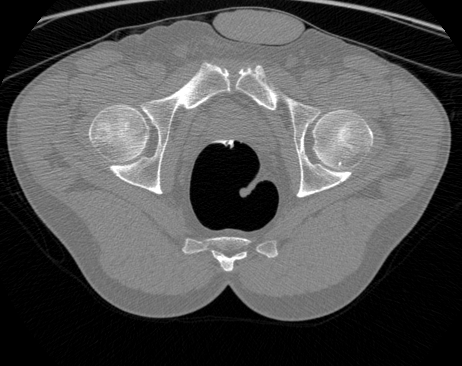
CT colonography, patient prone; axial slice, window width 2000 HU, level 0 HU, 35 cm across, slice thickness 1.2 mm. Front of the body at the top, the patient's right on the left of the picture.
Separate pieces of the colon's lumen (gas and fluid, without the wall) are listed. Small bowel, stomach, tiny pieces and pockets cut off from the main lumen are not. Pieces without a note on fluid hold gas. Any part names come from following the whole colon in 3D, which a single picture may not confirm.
Boxes give (left top right bottom), outlines (x y x y ...) and points (x y), in pixels.
Level: about 12 cm below the top of the iliac crests. The open lumen of the colon shows in one place.
1. Rectum, near the midline: (190 140 277 230); 4.0 cm wide; a little fluid, tagged (640 HU), up to 5 mm deep, fluid at (214 140 233 146).
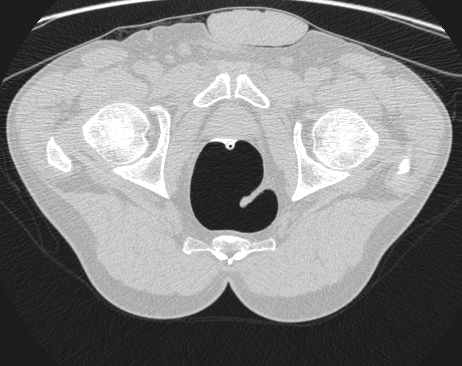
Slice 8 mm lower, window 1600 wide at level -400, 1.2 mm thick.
Colon lumen: one piece.
1. Rectum, near the midline: (190 138 277 231); 4.7 cm wide; a little fluid, contrast-tagged, about 640 HU, up to 6 mm deep, fluid at (209 138 235 145).
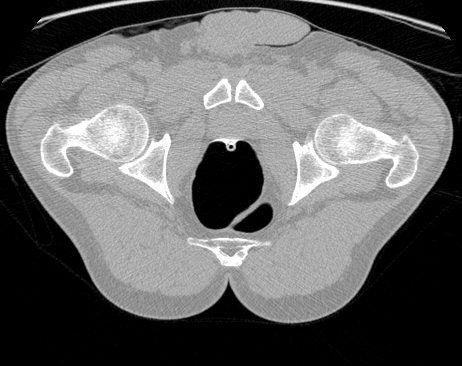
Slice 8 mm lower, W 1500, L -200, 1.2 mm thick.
Colon lumen: 2 pieces.
1. Rectum, near the midline: (192 139 262 228); 4.8 cm wide; gas-filled; some tagged residue lies along the wall.
2. Rectum, near the midline: outline (263 204 269 205 271 208 271 218 264 226 253 231 243 231 234 228 237 224); 1.4 cm wide.